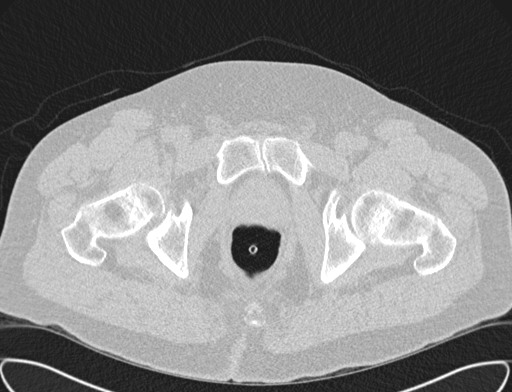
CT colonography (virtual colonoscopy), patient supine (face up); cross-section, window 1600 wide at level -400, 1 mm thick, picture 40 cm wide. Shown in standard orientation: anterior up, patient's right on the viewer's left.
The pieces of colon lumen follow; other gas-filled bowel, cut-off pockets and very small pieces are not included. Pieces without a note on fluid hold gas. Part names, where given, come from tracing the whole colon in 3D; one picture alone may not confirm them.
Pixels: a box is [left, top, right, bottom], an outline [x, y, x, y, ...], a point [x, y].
Height: about 17 cm below the iliac crests. One piece of colon lumen.
1. Rectum, near the midline: [232, 227, 279, 274]; 3.4 cm wide.